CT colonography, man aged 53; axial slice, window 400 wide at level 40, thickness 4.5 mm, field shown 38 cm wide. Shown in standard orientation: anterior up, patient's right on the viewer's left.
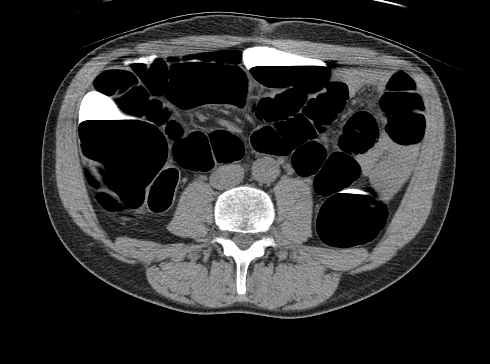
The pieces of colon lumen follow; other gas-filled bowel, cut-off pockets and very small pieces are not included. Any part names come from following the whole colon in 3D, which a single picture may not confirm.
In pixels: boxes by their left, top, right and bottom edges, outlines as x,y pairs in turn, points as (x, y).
Patient prone (face down): fluid settles along the front wall.
Level: about 2 cm above the top of the iliac crests. Colon lumen: 6 pieces.
1. Colon, on the patient's right: outline (90,92,106,96,122,115,155,127,165,141,165,159,142,187,139,204,128,201,113,187,108,176,116,175,112,170,84,152,80,107); 4.6 cm wide; 20% of it is fluid, tagged (940 HU), up to 26 mm deep, fluid at (l=79, t=92, r=132, b=124).
2. Colon, on the patient's right: (l=101, t=196, r=113, b=206); 0.5 cm wide; filled with gas.
3. Colon, on the patient's right: (l=134, t=59, r=145, b=77); 0.7 cm wide; fluid fills about 30%, tagged bright, near 670 HU, up to 5 mm deep, fluid at (l=136, t=59, r=145, b=64).
4. Colon, on the patient's right: (l=166, t=64, r=245, b=108); 3.2 cm wide; no fluid.
5. Colon, on the patient's left: (l=248, t=48, r=326, b=90); 2.8 cm wide; fluid fills about 45%, contrast-tagged, about 870 HU, up to 16 mm deep, fluid at (l=248, t=48, r=324, b=68).
6. Colon, on the patient's left: (l=317, t=194, r=378, b=246); 4.0 cm wide; gas-filled; some tagged residue lies along the wall.